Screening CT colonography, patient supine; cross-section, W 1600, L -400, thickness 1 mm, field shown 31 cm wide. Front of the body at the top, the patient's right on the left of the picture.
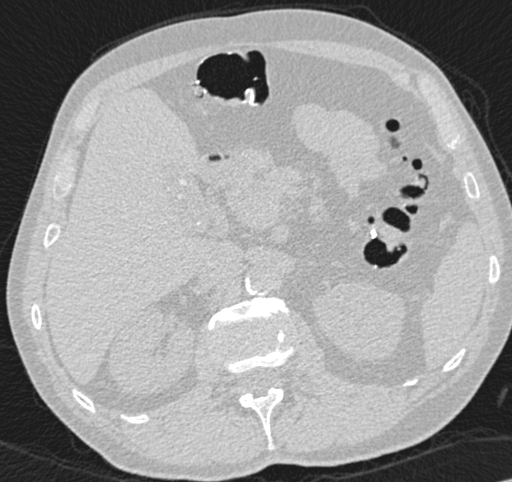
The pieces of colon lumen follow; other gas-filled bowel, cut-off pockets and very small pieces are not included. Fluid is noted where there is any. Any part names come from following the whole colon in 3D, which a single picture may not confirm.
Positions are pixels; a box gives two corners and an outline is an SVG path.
Height: about 8 cm above the iliac crests. The open lumen of the colon shows in 4 places.
Transverse colon, near the midline, at x1=197 y1=51 x2=267 y2=102: 2.6 cm wide, gas-filled; some tagged residue lies along the wall. Descending colon near the splenic flexure, on the patient's left, at outline M376 238L385 245V250L388 253H392L395 249L397 251H400L402 249L401 246L403 245L405 247V251L398 257L395 262L388 265L379 266L376 263H371L366 259L364 251L367 244Z: 1.3 cm wide. Splenic flexure, on the patient's left, at x1=384 y1=208 x2=408 y2=230: 1.0 cm wide. Splenic flexure, on the patient's left, at x1=402 y1=186 x2=423 y2=197: 0.6 cm wide.